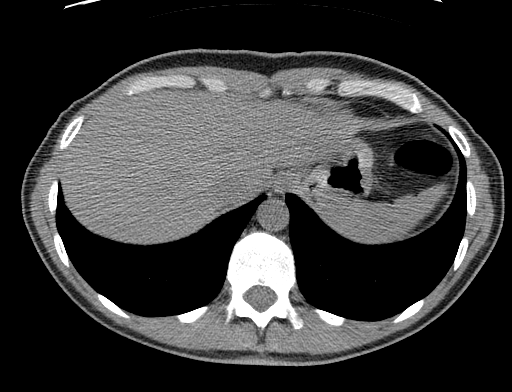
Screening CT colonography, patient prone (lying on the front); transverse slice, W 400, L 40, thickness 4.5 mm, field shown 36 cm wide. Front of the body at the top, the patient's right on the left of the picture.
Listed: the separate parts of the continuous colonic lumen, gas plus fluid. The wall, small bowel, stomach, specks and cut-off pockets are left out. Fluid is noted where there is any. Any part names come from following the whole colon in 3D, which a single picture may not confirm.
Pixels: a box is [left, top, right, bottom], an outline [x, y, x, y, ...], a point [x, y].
Level: about 17 cm above the iliac crests. Colon lumen: one piece.
1. Left colic (splenic) flexure, on the patient's left: [397, 142, 449, 172]; 2.1 cm wide.
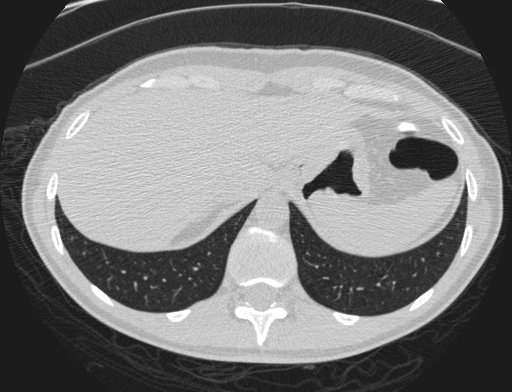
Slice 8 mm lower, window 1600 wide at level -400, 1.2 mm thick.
Colon lumen: one piece.
1. Left colic (splenic) flexure, on the patient's left: [390, 138, 457, 179]; 2.2 cm wide.
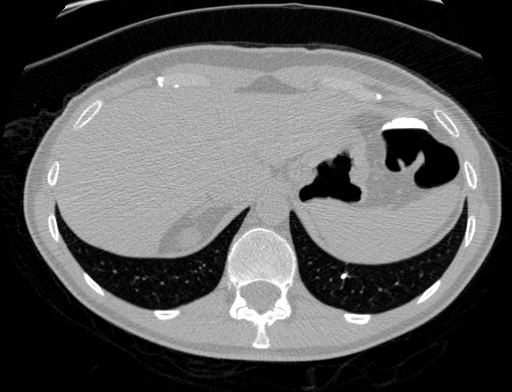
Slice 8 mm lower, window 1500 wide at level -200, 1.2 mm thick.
The open lumen of the colon shows in one place.
1. Left colic (splenic) flexure, on the patient's left: outline [397, 118, 422, 121, 427, 134, 453, 151, 458, 169, 451, 179, 430, 187, 418, 185, 415, 174, 425, 163, 421, 149, 409, 164, 397, 157, 398, 170, 387, 166, 388, 144, 383, 135, 383, 126]; 2.7 cm wide; 15% of it is fluid, contrast-tagged, about 1100 HU, up to 10 mm deep, fluid at [383, 118, 426, 131].